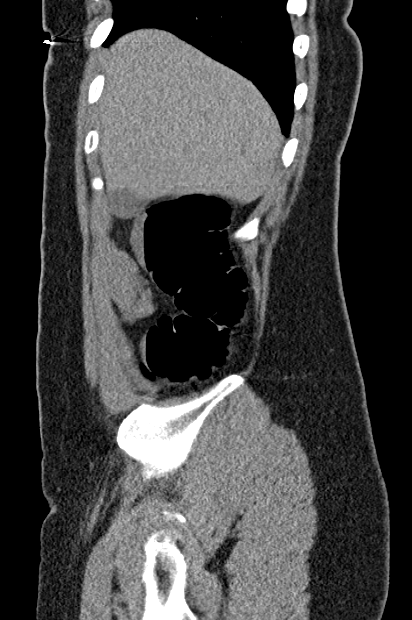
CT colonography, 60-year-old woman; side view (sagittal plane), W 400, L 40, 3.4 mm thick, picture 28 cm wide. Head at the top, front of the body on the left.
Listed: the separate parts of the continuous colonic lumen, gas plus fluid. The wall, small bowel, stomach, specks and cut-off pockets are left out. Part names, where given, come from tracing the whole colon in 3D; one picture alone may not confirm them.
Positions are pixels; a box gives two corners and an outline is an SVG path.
The fluid lies against the front wall of the bowel, so the patient is prone.
The plane lies 10 cm right of the midline. 2 separate pieces of colon lumen.
| Part | Place | Width | Content |
| --- | --- | --- | --- |
| colonic loop | outline M190 197L198 198L192 207L211 198L223 201L228 209L225 225L209 227L204 232L222 234L226 249L217 250L216 254H227L232 262L223 274L228 276L237 270L244 277L243 286L237 290L244 294V301L231 324L213 319L224 311L222 307L205 315L178 306L177 295L185 285L180 284L173 292L164 290L155 279V270L146 261L137 260L132 250L130 237L135 221L152 220L155 215L149 213L150 209Z | 4.5 cm | fluid fills about 5%, not tagged, about 30 HU, up to 12 mm deep, fluid at x1=130 y1=220 x2=146 y2=262 |
| colonic loop | x1=147 y1=316 x2=226 y2=377 | 2.9 cm | no fluid |